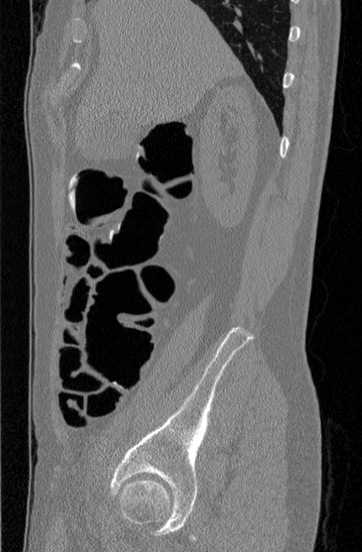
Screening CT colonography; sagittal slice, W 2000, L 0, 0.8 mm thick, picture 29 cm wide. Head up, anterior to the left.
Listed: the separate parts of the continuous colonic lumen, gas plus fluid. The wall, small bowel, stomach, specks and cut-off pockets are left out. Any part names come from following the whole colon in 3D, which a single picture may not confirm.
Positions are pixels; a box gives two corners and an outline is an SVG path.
Position: prone (lying on the front), as the fluid layers on the anterior side.
The plane lies 7 cm right of the midline. 6 separate pieces of colon lumen.
Transverse colon at x1=69 y1=169 x2=126 y2=223: 3.6 cm wide, fluid fills about 10%, tagged (540 HU), up to 9 mm deep, fluid at x1=69 y1=175 x2=79 y2=212. Cecum near the ascending colon at x1=86 y1=270 x2=152 y2=387: 4.2 cm wide, gas only. Transverse colon at outline M137 192L153 198L167 214L156 242V251L142 262L109 268L95 252V245L98 242L108 245L112 243L109 239L110 232L113 231V235L120 232L117 225L123 222L127 212L133 208V197Z: 3.2 cm wide, almost all gas. Right colic (hepatic) flexure running into the ascending colon at x1=136 y1=122 x2=192 y2=181: 3.7 cm wide, a trace of fluid. Ascending colon near the cecum at x1=141 y1=266 x2=173 y2=301: 2.0 cm wide, gas only. Right colic (hepatic) flexure at outline M188 181H190L191 186L190 191L185 196L176 197L168 191V189Z: 1.1 cm wide, no fluid.